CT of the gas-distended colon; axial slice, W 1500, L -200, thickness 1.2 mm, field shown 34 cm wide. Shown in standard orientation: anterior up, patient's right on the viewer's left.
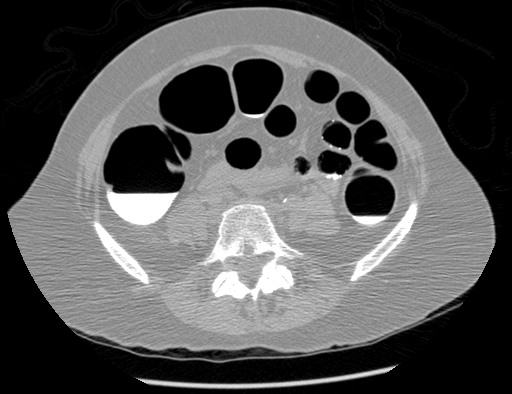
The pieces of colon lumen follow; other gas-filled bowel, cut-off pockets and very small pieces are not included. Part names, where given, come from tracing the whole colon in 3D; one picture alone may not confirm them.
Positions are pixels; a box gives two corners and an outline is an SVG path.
Position: supine (lying on the back), as the fluid layers on the back side.
Level: at the iliac crests. 4 separate pieces of colon lumen.
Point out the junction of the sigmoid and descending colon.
On the patient's left, x1=346 y1=176 x2=393 y2=223, 3.1 cm wide, fluid fills about 15%, tagged (930 HU), up to 7 mm deep, fluid at x1=353 y1=213 x2=385 y2=223.
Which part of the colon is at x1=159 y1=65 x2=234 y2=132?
Transverse colon, 4.2 cm wide, gas only.
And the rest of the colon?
Ascending colon, on the patient's right, x1=104 y1=125 x2=190 y2=224, 4.1 cm wide, 30% of it is fluid, contrast-tagged, about 1030 HU, up to 24 mm deep, fluid at x1=111 y1=190 x2=176 y2=224.
Transverse colon, near the midline, x1=233 y1=59 x2=282 y2=113, 2.9 cm wide, gas, with bright residue at its wall.